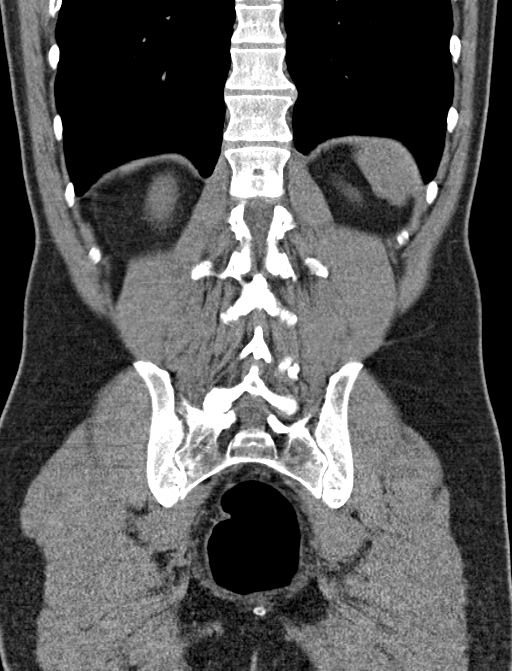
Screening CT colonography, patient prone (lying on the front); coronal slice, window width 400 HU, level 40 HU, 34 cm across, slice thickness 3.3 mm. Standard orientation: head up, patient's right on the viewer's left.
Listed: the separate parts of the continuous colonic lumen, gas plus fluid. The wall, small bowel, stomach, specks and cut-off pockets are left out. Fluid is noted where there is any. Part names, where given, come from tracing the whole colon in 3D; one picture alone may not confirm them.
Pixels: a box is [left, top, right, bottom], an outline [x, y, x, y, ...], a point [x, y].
The open lumen of the colon shows in one place.
Rectum near the sigmoid colon, near the midline, at [210, 483, 297, 590]: 5.2 cm wide.